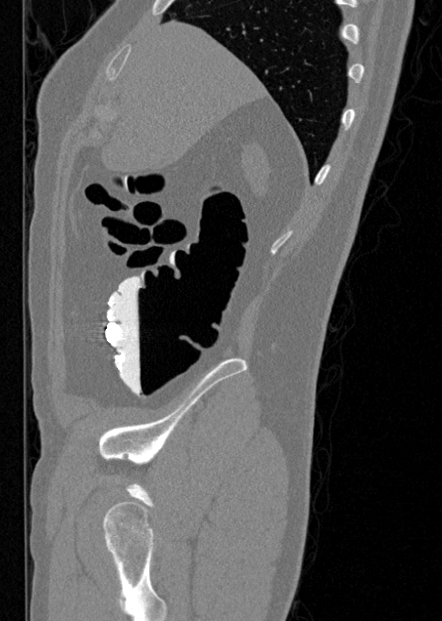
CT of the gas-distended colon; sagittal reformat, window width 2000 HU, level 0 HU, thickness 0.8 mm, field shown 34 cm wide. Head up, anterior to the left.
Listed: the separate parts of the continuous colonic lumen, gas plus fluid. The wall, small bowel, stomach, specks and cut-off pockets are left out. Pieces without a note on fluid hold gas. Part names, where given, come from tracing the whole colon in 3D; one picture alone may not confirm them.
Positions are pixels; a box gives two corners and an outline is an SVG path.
Position: prone (lying on the front), as the fluid layers on the front side.
The plane lies 11 cm right of the midline. 2 separate pieces of colon lumen.
Stretch from the ascending colon to the cecum at outline M224 192L239 201L247 240L240 243L244 249L242 262L235 267L238 274L219 322L210 324L217 332L216 338L209 346H203L187 334H180L178 339L199 350L197 359L150 393L136 394L121 378L115 363L117 348L105 335L109 298L124 280L142 272H150L156 278L158 267L163 265L171 268L173 277L179 280L182 275L176 264V252L188 255L191 245L199 242L204 201Z: 5.9 cm wide, fluid fills about 20%, tagged (800 HU), up to 33 mm deep, fluid at x1=105 y1=272 x2=146 y2=394. Hepatic flexure at x1=128 y1=175 x2=163 y2=193: 1.4 cm wide, gas, with bright residue at its wall.